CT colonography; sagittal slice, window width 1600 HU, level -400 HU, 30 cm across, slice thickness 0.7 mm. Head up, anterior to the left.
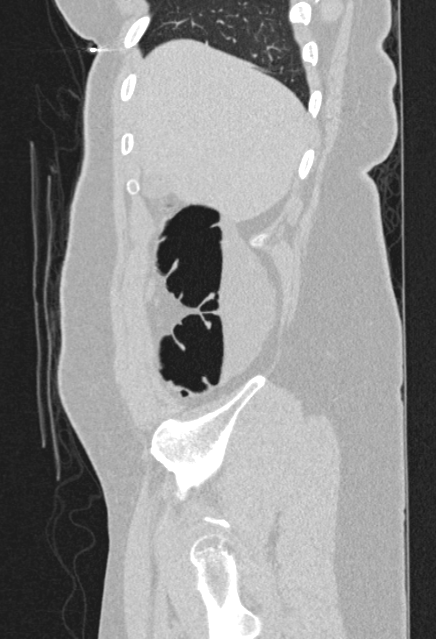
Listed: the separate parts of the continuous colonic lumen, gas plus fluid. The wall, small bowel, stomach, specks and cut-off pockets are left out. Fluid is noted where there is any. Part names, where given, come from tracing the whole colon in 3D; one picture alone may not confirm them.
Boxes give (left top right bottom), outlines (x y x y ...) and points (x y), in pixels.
Patient supine (lying on the back): fluid settles along the posterior wall.
The plane lies 11 cm right of the midline. The open lumen of the colon shows in one place.
1. Ascending colon: (158 206 273 391); 5.1 cm wide; 40% of it is fluid, untagged (30 HU), up to 48 mm deep, fluid at (204 215 273 382).